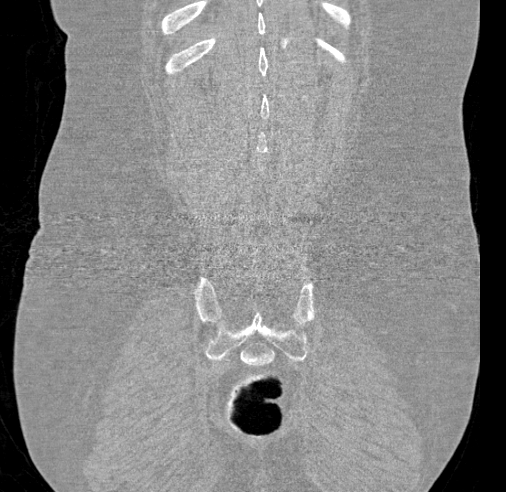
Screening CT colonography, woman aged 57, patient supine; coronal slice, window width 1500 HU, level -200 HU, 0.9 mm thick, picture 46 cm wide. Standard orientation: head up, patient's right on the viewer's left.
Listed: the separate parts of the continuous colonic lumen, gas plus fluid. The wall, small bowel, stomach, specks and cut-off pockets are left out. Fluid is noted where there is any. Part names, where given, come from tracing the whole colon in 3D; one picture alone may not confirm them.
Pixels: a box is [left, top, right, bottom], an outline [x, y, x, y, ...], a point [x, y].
One piece of colon lumen.
| Part | Side | Place | Width | Content |
| --- | --- | --- | --- | --- |
| rectum | near the midline | [227, 377, 280, 437] | 3.4 cm | under 5% fluid, fluid at [249, 435, 265, 437] |